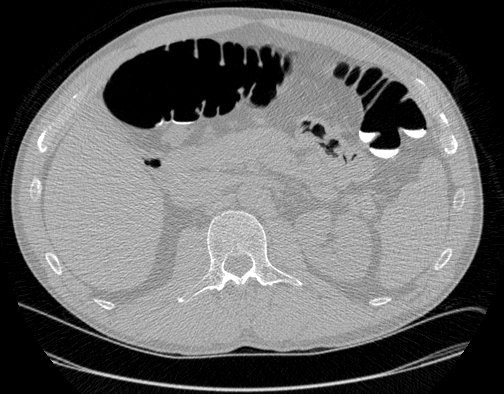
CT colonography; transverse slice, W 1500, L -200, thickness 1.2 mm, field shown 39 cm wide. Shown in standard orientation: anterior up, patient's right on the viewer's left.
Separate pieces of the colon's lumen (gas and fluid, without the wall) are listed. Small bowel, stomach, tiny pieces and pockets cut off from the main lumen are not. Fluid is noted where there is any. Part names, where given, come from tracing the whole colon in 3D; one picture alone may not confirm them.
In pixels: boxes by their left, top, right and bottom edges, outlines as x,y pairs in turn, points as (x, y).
Patient supine (face up): fluid settles along the posterior wall.
Height: about 9 cm above the top of the iliac crests. Colon lumen: 6 pieces.
| Part | Side | Place | Width | Content |
| --- | --- | --- | --- | --- |
| loop of colon | on the patient's right | (l=103, t=39, r=283, b=127) | 5.1 cm | gas, with bright residue at its wall |
| loop of colon | on the patient's left | (l=335, t=65, r=347, b=76) | 0.6 cm | gas |
| loop of colon | on the patient's left | (l=346, t=68, r=358, b=84) | 0.6 cm | gas |
| loop of colon | on the patient's left | outline (369,69,377,69,381,74,370,87,361,94,357,91,357,89,361,79) | 1.1 cm | gas |
| loop of colon | on the patient's left | outline (392,82,406,88,399,102,408,99,414,102,424,119,425,132,414,137,406,133,403,126,397,126,397,152,390,157,382,157,370,150,370,144,381,133,376,130,368,141,363,141,359,133,365,114) | 2.5 cm | 20% of it is fluid, tagged bright, near 970 HU, up to 9 mm deep, fluid at (l=404, t=127, r=425, b=137), (l=359, t=130, r=374, b=141) and (l=370, t=147, r=397, b=157) |
| loop of colon | on the patient's left | (l=362, t=79, r=386, b=108) | 0.5 cm | gas |